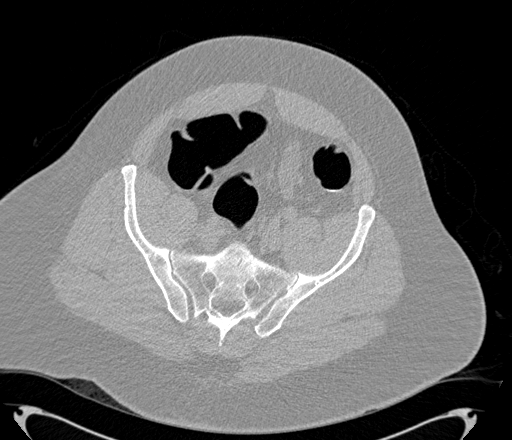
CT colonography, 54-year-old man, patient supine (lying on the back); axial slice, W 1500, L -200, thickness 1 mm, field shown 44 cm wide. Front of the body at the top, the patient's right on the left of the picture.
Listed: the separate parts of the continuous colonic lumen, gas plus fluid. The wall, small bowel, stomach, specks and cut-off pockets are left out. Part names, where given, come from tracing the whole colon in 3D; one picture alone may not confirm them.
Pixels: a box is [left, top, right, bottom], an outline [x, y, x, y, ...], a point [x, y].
The slice lies about 6 cm below the iliac crests. Colon lumen: 4 pieces.
Sigmoid colon, on the patient's right, at outline [246, 111, 264, 119, 260, 134, 226, 163, 214, 168, 205, 165, 204, 172, 190, 188, 179, 185, 168, 169, 173, 148, 172, 133, 177, 131, 183, 139, 193, 141, 187, 130, 189, 123, 222, 114, 229, 115, 241, 130, 240, 114]: 4.0 cm wide, gas-filled, no fluid. Sigmoid colon, on the patient's right, at [199, 175, 211, 188]: 0.6 cm wide, gas-filled, no fluid. Rectosigmoid region, near the midline, at [213, 176, 257, 226]: 3.3 cm wide, no fluid. Junction of the sigmoid and descending colon, on the patient's left, at [313, 147, 349, 188]: 2.7 cm wide, gas, with bright residue at its wall.